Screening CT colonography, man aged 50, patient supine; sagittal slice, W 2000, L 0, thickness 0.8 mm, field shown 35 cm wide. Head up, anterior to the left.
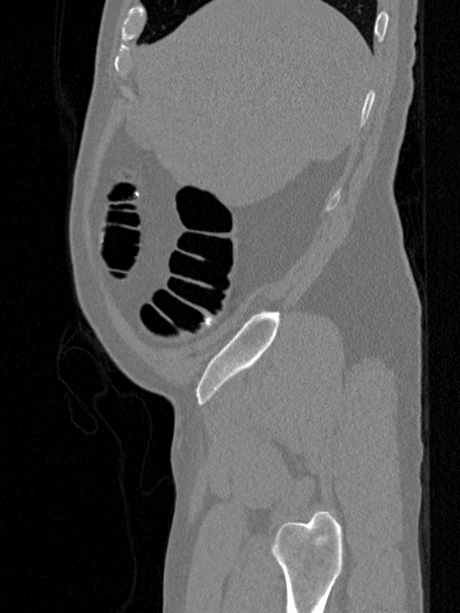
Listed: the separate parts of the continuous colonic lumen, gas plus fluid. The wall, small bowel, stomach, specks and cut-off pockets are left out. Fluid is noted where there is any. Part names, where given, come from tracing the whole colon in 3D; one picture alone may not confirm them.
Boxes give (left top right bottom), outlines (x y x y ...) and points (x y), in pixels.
The plane lies 13 cm right of the midline. 7 separate pieces of colon lumen.
1. Transverse colon: (102 226 139 269); 2.4 cm wide.
2. Transverse colon near the hepatic flexure: outline (124 203 126 203 127 205 132 205 134 208 117 208 115 210 122 211 123 213 135 213 139 221 137 225 134 226 128 225 127 223 118 223 107 220 109 211 114 210 110 206 123 205); 0.9 cm wide.
3. Transverse colon near the hepatic flexure: (108 182 134 200); 1.0 cm wide.
4. Upper cecum or lowest ascending colon: outline (144 305 151 306 162 318 166 320 171 326 174 327 176 332 164 335 160 334 159 332 150 330 141 318 141 308); 1.3 cm wide.
5. Upper cecum or lowest ascending colon: outline (158 290 165 290 178 301 200 312 202 315 202 321 197 324 198 326 193 331 175 325 173 320 155 304 153 297); 1.7 cm wide.
6. Ascending colon: outline (185 232 229 239 231 243 236 243 231 248 232 263 225 276 228 285 221 290 224 296 215 313 180 296 168 286 168 281 173 277 204 289 215 288 205 281 171 272 169 264 174 251 199 261 207 260 204 256 178 247 178 240); 2.1 cm wide; a trace of fluid.
7. Ascending colon: (176 186 236 231); 2.9 cm wide; a little fluid, up to 5 mm deep, fluid at (230 218 236 231).